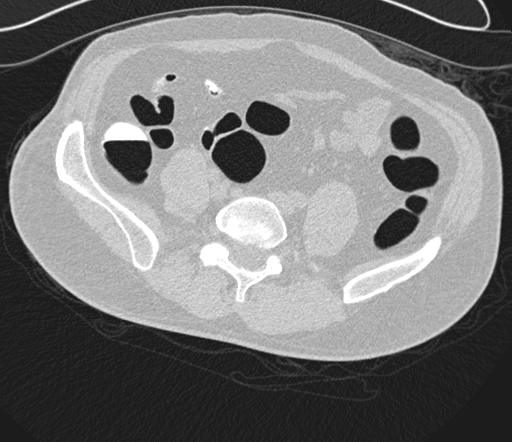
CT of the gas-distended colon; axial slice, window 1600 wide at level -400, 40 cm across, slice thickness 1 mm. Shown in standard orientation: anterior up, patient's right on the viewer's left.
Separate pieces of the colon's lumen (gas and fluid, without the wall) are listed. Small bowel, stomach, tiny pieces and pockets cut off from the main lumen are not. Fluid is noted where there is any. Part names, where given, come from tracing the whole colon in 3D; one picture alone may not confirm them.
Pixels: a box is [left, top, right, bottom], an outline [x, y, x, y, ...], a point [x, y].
Position: prone (face down), as the fluid layers on the anterior side.
The slice lies about 2 cm below the top of the iliac crests. The open lumen of the colon shows in 6 places.
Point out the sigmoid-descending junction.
On the patient's left, outline [411, 196, 421, 197, 426, 200, 422, 210, 413, 214, 417, 218, 413, 229, 396, 243, 386, 247, 380, 247, 374, 239, 381, 224, 399, 209, 411, 214, 414, 213, 406, 205, 407, 199], 2.1 cm wide; sigmoid colon near the descending colon, on the patient's left, [383, 156, 437, 191], 2.5 cm wide.
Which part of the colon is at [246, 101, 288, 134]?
Sigmoid colon, 2.3 cm wide.
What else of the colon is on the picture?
Cecum, on the patient's right, [103, 122, 151, 182], 3.3 cm wide, about 30% fluid, tagged bright, near 760 HU, up to 17 mm deep, fluid at [103, 122, 146, 143].
Sigmoid colon, near the midline, [212, 130, 264, 182], 3.6 cm wide.
Sigmoid colon, on the patient's left, [391, 117, 418, 148], 2.0 cm wide.